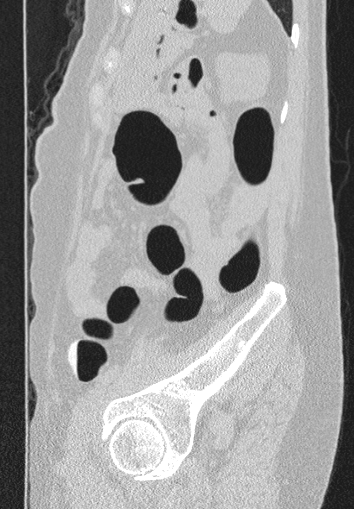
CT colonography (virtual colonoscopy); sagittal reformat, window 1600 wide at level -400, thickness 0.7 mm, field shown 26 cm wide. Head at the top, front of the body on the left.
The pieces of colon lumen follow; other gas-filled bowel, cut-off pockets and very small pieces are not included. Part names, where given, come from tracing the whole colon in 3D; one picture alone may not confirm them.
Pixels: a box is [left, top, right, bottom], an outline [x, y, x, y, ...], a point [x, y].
Position: prone (face down), as the fluid layers on the anterior side.
The plane lies 8 cm left of the midline. Colon lumen: 4 pieces.
Sigmoid colon at [69, 341, 106, 380]: 2.3 cm wide, about 20% fluid, tagged (380 HU), up to 7 mm deep, fluid at [69, 342, 78, 374]. Transverse colon at [113, 111, 181, 203]: 4.3 cm wide, no fluid. Descending colon at outline [248, 242, 252, 242, 257, 248, 259, 261, 254, 279, 237, 291, 229, 291, 221, 283, 221, 270]: 2.1 cm wide, gas only. Descending colon at [234, 108, 273, 183]: 2.9 cm wide, no fluid.